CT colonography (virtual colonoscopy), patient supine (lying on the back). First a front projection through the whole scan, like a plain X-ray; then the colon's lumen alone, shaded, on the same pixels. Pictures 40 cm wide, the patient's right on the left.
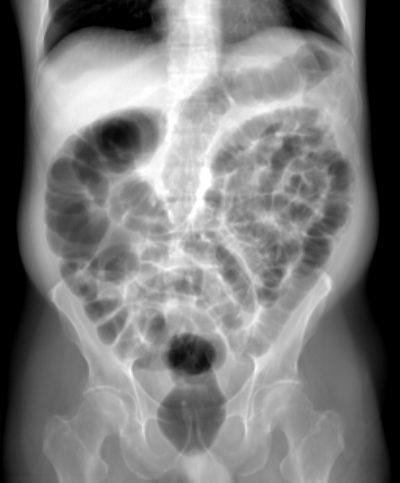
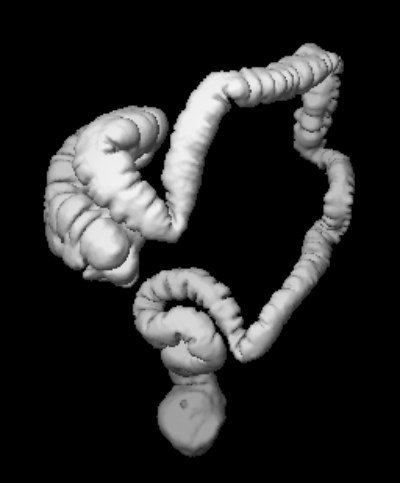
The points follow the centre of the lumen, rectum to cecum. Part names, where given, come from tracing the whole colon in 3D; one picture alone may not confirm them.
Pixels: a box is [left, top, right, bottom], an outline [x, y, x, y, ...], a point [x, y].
Rectum: [193, 447] -> [206, 415] -> [201, 380] -> [191, 367].
Rectosigmoid region: [191, 367] -> [193, 354] -> [182, 354].
Sigmoid colon: [182, 354] -> [213, 356] -> [199, 327] -> [166, 330] -> [149, 326] -> [155, 292] -> [184, 279] -> [212, 297] -> [231, 330] -> [255, 347] -> [270, 324].
Sigmoid-descending junction: [270, 324] -> [293, 295] -> [309, 271] -> [315, 261].
Descending colon: [315, 261] -> [327, 231] -> [338, 211] -> [341, 178] -> [329, 158] -> [308, 137] -> [315, 106] -> [323, 79].
Splenic flexure: [323, 79] -> [314, 65] -> [286, 80].
Transverse colon: [286, 80] -> [259, 85] -> [223, 85] -> [200, 118] -> [187, 154] -> [183, 191] -> [168, 221] -> [140, 209] -> [112, 180] -> [101, 146] -> [129, 133] -> [138, 140].
Right colic (hepatic) flexure: [138, 140] -> [109, 143] -> [77, 166].
Ascending colon: [77, 166] -> [70, 201] -> [77, 223].
Upper cecum or lowest ascending colon: [77, 223] -> [102, 236].
Cecum: [102, 236] -> [118, 262] -> [114, 265].
The colon measures 171 cm along its middle. Lumen volume: 2,060 mL gas, 40 mL fluid. Widest in the rectum, 4.6 cm. Above the iliac crests, the splenic flexure rises 20 cm and the hepatic flexure 12 cm.